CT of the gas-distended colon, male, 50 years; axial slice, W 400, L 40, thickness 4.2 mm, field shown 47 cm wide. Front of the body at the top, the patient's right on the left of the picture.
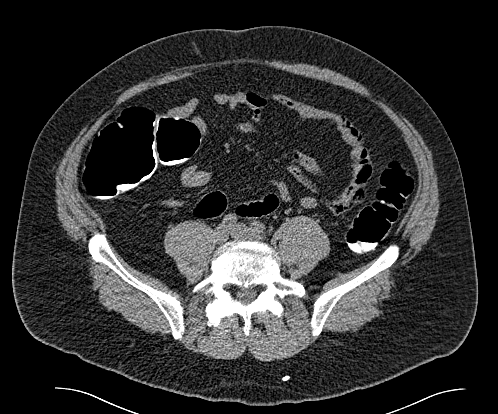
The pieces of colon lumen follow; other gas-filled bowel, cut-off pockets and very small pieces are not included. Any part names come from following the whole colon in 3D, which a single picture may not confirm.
Positions are pixels; a box gives two corners and an outline is an SVG path.
Patient supine (face up): fluid settles along the posterior wall.
The slice lies about 2 cm below the iliac crests. Colon lumen: 4 pieces.
Colon, on the patient's right, at x1=84 y1=109 x2=154 y2=198: 5.5 cm wide, about 5% fluid, tagged (900 HU), up to 8 mm deep, fluid at x1=139 y1=173 x2=151 y2=180 and x1=117 y1=182 x2=137 y2=190. Colon, on the patient's right, at x1=157 y1=119 x2=199 y2=164: 3.7 cm wide, about 5% fluid, contrast-tagged, about 710 HU, up to 8 mm deep, fluid at x1=163 y1=157 x2=187 y2=164. Colon, on the patient's left, at outline M376 203L391 210L394 209L396 216L391 220L384 214L382 217L389 226L376 241V244L368 250L362 249L356 251L350 247L348 236L351 232L354 241L358 239L354 232L355 220L368 207L374 213H377L379 210L374 206Z: 2.7 cm wide, about 20% fluid, tagged (710 HU), up to 13 mm deep, fluid at x1=349 y1=238 x2=376 y2=251. Colon, on the patient's left, at outline M387 170L398 171L404 176L410 178L412 181V186L409 192L404 194L400 190L397 191V194L403 199V201L399 202L401 205L400 207H398L391 200L380 198L377 195L381 189H387L389 187L382 183L383 173Z: 1.8 cm wide, filled with gas.